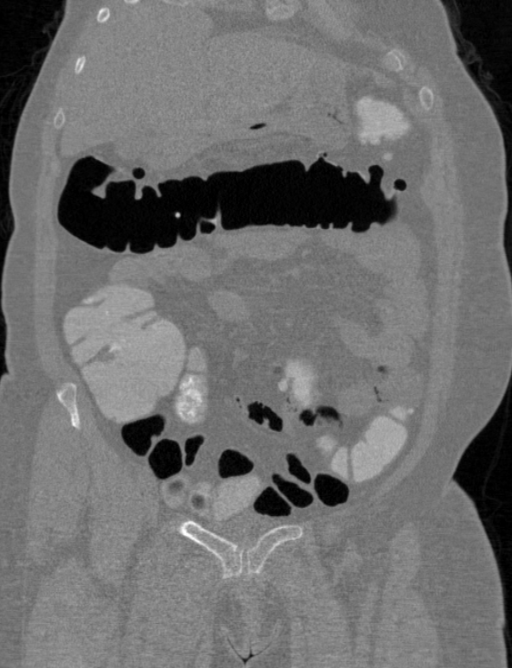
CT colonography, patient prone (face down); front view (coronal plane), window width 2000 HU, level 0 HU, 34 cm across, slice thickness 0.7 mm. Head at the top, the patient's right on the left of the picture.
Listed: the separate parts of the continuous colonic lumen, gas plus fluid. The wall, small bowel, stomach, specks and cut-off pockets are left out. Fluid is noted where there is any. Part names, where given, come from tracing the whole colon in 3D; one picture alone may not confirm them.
Pixels: a box is [left, top, right, bottom], an outline [x, y, x, y, ...], a point [x, y].
Colon lumen: 7 pieces.
1. Transverse colon near the right colic (hepatic) flexure, across the midline: outline [89, 157, 110, 170, 92, 195, 104, 199, 110, 183, 132, 182, 135, 201, 145, 187, 161, 197, 159, 184, 170, 180, 206, 182, 216, 173, 288, 161, 298, 161, 307, 172, 321, 158, 341, 168, 343, 178, 356, 173, 365, 184, 371, 181, 370, 167, 378, 166, 378, 188, 391, 202, 391, 213, 363, 230, 353, 229, 352, 221, 343, 227, 331, 221, 325, 228, 319, 222, 225, 228, 219, 204, 212, 217, 198, 218, 190, 239, 178, 232, 170, 246, 154, 242, 149, 251, 136, 252, 127, 241, 115, 251, 81, 239, 59, 220, 73, 167]; 4.0 cm wide.
2. Cecum near the ascending colon, on the patient's right: outline [108, 284, 141, 286, 151, 295, 151, 309, 134, 311, 127, 318, 135, 329, 133, 343, 138, 348, 154, 337, 175, 331, 184, 348, 176, 387, 160, 396, 147, 413, 123, 421, 102, 412, 85, 379, 85, 369, 103, 367, 112, 360, 112, 352, 107, 348, 89, 348, 77, 354, 81, 344, 68, 343, 65, 336, 67, 314, 93, 291]; 4.2 cm wide; fluid-filled, almost no gas, tagged bright, near 240 HU.
3. Transverse colon, on the patient's right: [201, 222, 214, 232]; 0.6 cm wide.
4. Sigmoid colon, on the patient's left: [286, 362, 315, 405]; 1.4 cm wide; fluid-filled, almost no gas, tagged bright, near 300 HU.
5. Sigmoid colon, on the patient's left: [318, 439, 335, 450]; 0.7 cm wide; fluid-filled, almost no gas, tagged bright, near 240 HU.
6. Sigmoid colon, on the patient's left: outline [389, 407, 411, 409, 404, 425, 406, 438, 391, 461, 377, 474, 365, 480, 337, 474, 331, 468, 330, 460, 333, 457, 350, 459, 354, 446, 363, 438, 364, 432, 372, 431, 371, 422, 374, 418]; 2.4 cm wide; fluid-filled, almost no gas, tagged (300 HU).
7. Splenic flexure, on the patient's left: [356, 96, 409, 143]; 2.3 cm wide; fluid-filled, almost no gas, tagged (310 HU).